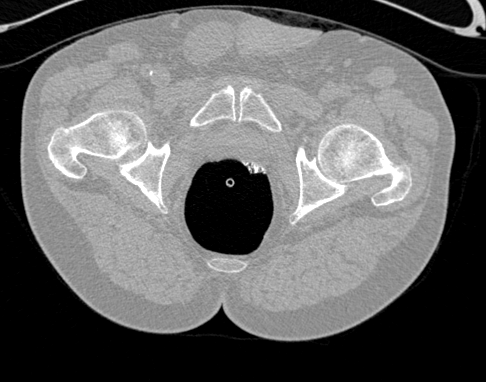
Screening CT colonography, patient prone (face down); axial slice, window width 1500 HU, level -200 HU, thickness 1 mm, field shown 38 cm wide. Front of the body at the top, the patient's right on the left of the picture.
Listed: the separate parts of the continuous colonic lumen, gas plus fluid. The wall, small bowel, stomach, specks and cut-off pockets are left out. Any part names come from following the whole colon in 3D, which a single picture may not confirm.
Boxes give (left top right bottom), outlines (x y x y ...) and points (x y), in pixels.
Height: about 16 cm below the iliac crests. The open lumen of the colon shows in one place.
1. Rectum, near the midline: (185 160 272 253); 6.6 cm wide; gas, with bright residue at its wall.
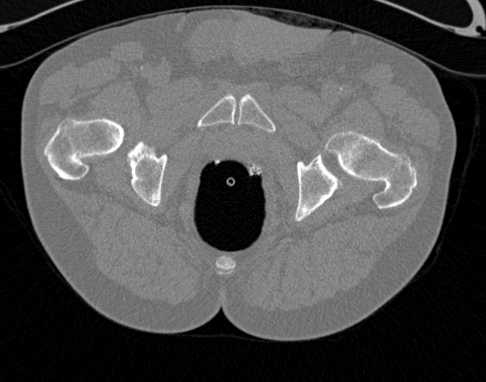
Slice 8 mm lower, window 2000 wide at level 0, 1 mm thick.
Colon lumen: one piece.
1. Rectum, near the midline: (195 161 264 250); 5.3 cm wide; gas, with bright residue at its wall.
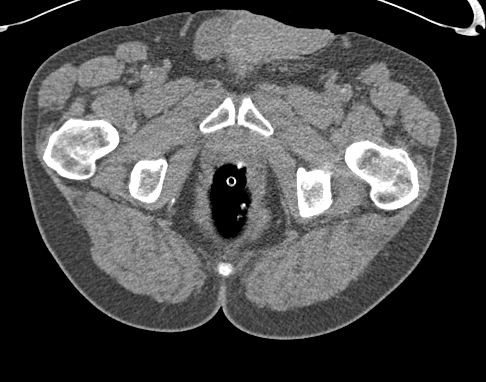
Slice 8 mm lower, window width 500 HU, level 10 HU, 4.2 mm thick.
One piece of colon lumen.
1. Rectum, near the midline: (215 168 244 227); 2.1 cm wide; gas, with bright residue at its wall.